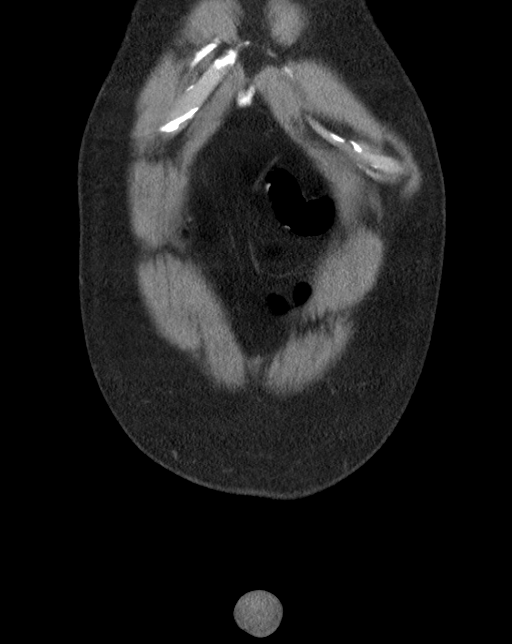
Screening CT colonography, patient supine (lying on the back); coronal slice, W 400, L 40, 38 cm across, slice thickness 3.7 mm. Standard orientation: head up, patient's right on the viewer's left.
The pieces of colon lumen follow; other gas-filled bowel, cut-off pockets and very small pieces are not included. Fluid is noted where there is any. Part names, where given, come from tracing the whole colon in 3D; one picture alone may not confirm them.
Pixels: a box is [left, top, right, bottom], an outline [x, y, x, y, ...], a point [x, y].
Colon lumen: one piece.
1. Transverse colon, on the patient's left: outline [287, 185, 291, 189, 294, 198, 301, 200, 306, 207, 323, 207, 327, 219, 321, 228, 309, 233, 301, 232, 283, 217, 282, 205, 279, 200, 280, 191, 278, 190, 281, 186, 283, 188]; 1.9 cm wide.